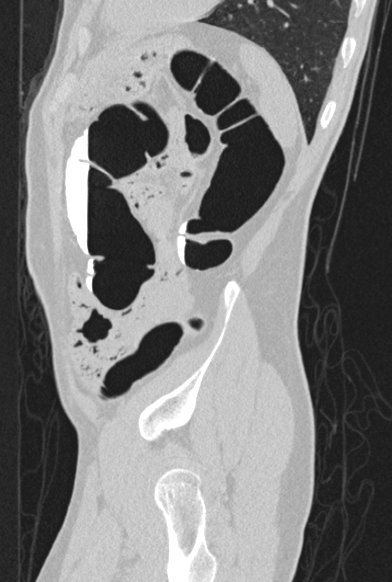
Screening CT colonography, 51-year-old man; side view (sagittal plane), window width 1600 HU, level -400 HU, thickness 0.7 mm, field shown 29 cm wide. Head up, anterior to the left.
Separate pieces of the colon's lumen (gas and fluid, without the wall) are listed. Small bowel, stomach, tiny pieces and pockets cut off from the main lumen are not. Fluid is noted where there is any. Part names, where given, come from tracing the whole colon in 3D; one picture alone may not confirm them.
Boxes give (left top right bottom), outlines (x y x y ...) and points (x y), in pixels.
Patient prone: fluid settles along the front wall.
The plane lies 10 cm left of the midline. The open lumen of the colon shows in 6 places.
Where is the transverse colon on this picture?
Outline (140 103 150 107 165 126 163 148 153 156 146 149 143 165 118 178 94 160 88 162 89 168 110 180 107 189 122 195 154 253 154 262 145 265 153 270 152 274 139 285 128 305 116 309 104 305 87 286 89 260 101 262 105 256 85 253 80 246 68 217 65 173 75 141 99 120 101 113 111 106 123 105 144 122 149 118 134 105), 4.3 cm wide, fluid fills about 20%, contrast-tagged, about 1080 HU, up to 20 mm deep, fluid at (65 130 91 253) and (87 260 95 292).
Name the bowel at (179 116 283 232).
Descending colon, 4.4 cm wide, a little fluid, tagged bright, near 900 HU, up to 7 mm deep, fluid at (179 222 188 232).
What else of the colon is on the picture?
Sigmoid colon near the descending colon, outline (166 323 176 323 181 329 180 337 170 353 155 368 133 380 121 394 106 396 102 388 106 387 104 381 109 370 134 354 146 334), 2.2 cm wide.
Descending colon running into the left colic (splenic) flexure, outline (182 52 192 52 205 57 208 60 207 68 216 62 238 84 239 91 234 99 213 114 200 108 196 101 195 90 201 83 206 68 200 72 191 89 181 86 173 74 171 62 175 55), 2.6 cm wide.
Descending colon, (177 238 231 269), 1.8 cm wide, 15% of it is fluid, tagged (1040 HU), up to 7 mm deep, fluid at (177 238 186 261).
Descending colon near the left colic (splenic) flexure, outline (241 100 246 100 253 107 254 113 224 128 219 128 219 116), 1.3 cm wide.